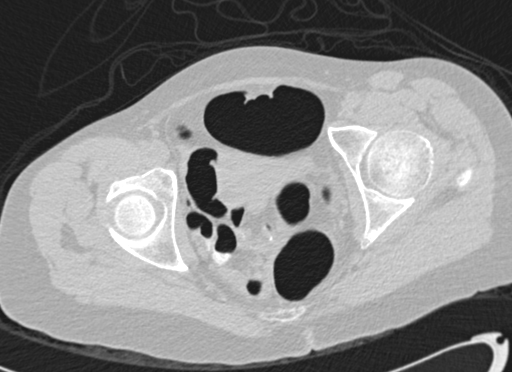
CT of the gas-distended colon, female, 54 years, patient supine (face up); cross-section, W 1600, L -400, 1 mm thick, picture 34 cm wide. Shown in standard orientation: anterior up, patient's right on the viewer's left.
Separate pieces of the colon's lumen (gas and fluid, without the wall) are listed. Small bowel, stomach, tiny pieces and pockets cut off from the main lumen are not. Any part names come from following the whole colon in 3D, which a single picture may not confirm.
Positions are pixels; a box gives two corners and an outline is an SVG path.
Height: about 15 cm below the iliac crests. 3 separate pieces of colon lumen.
1. Transverse colon, near the midline: x1=204 y1=86 x2=323 y2=155; 3.9 cm wide; filled with gas.
2. Rectum: x1=274 y1=232 x2=332 y2=299; 3.2 cm wide; gas-filled, no fluid.
3. Sigmoid colon, on the patient's left: x1=277 y1=184 x2=308 y2=222; 1.9 cm wide; gas-filled, no fluid.